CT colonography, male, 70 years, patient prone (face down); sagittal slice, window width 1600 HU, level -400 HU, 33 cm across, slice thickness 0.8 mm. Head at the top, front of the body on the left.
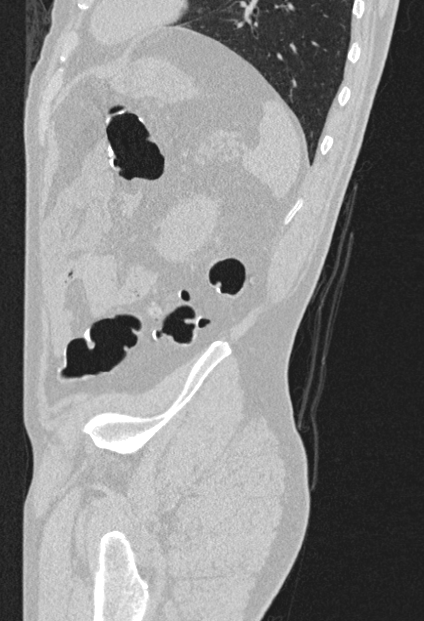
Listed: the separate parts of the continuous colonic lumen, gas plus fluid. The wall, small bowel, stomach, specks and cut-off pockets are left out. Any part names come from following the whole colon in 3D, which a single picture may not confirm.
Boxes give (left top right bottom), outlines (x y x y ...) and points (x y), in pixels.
The plane lies 9 cm left of the midline. Colon lumen: 4 pieces.
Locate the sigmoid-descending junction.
(162 306 193 342), 1.5 cm wide, filled with gas.
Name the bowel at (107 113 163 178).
Transverse colon, 3.0 cm wide, fluid fills about 5%, tagged bright, near 770 HU, up to 8 mm deep, fluid at (107 147 116 165).
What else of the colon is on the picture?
Sigmoid colon, outline (118 316 130 316 139 323 137 329 130 328 136 339 134 344 122 346 123 357 108 370 73 376 63 374 67 367 64 363 67 355 63 350 69 343 81 338 89 350 93 349 96 344 91 337 94 324), 2.6 cm wide, gas-filled; some tagged residue lies along the wall.
Descending colon, (210 259 244 293), 2.1 cm wide, no fluid.